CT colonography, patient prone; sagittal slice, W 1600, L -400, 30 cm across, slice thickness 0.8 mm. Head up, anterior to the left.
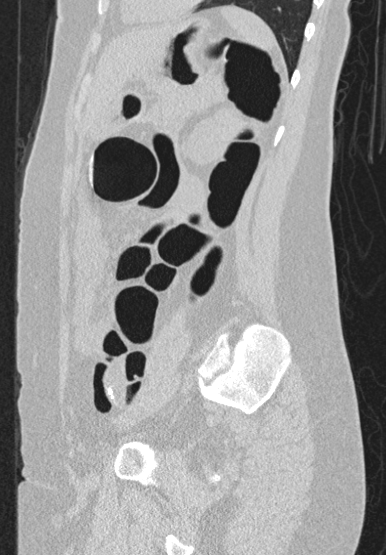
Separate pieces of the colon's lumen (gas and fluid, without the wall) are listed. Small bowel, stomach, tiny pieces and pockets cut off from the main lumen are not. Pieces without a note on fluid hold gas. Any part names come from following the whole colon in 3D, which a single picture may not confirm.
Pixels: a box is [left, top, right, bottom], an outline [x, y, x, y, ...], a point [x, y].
The plane lies 6 cm left of the midline. The open lumen of the colon shows in 5 places.
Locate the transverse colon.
[89, 137, 156, 201], 4.7 cm wide, a little fluid, contrast-tagged, about 240 HU, up to 5 mm deep, fluid at [89, 158, 94, 182].
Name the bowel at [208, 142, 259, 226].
Descending colon, 2.8 cm wide.
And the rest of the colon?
Junction of the sigmoid and descending colon, [115, 287, 157, 342], 3.1 cm wide.
Descending colon, outline [214, 248, 219, 249, 220, 257, 214, 269, 212, 283, 204, 293, 197, 294, 193, 291, 191, 286, 193, 276, 205, 264, 206, 257], 1.5 cm wide.
Descending colon running into the left colic (splenic) flexure, outline [225, 39, 254, 47, 270, 58, 270, 65, 278, 75, 279, 94, 269, 119, 264, 121, 245, 114, 229, 98, 230, 89, 225, 74, 230, 43, 225, 44, 217, 55, 213, 53], 3.8 cm wide.